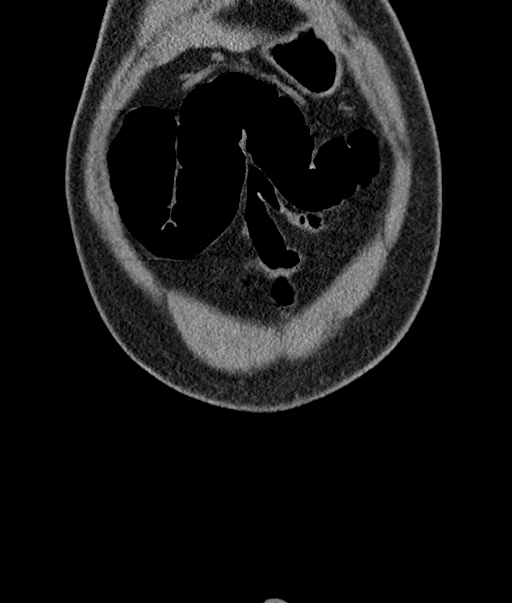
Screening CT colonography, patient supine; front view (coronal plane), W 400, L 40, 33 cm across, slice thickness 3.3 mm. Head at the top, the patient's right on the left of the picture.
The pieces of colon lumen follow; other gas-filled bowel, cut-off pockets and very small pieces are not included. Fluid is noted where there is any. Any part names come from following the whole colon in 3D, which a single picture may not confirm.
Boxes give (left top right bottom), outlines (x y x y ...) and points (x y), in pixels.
The open lumen of the colon shows in one place.
1. Transverse colon, across the midline: outline (229 74 250 77 294 105 312 145 308 172 317 169 321 148 337 141 351 151 357 134 370 141 373 163 338 201 304 209 255 161 241 125 235 145 243 175 230 220 184 258 156 253 125 220 113 182 114 148 135 110 170 116 173 169 162 206 167 215 157 229 164 232 168 224 177 229 173 212 185 167 179 156 183 105 196 89); 4.0 cm wide.